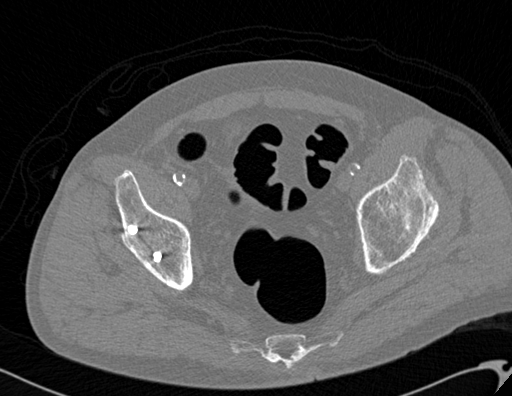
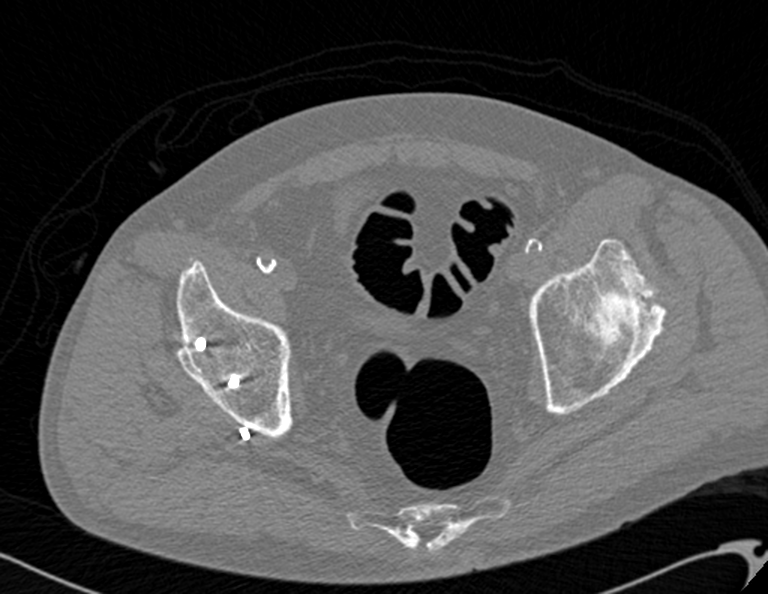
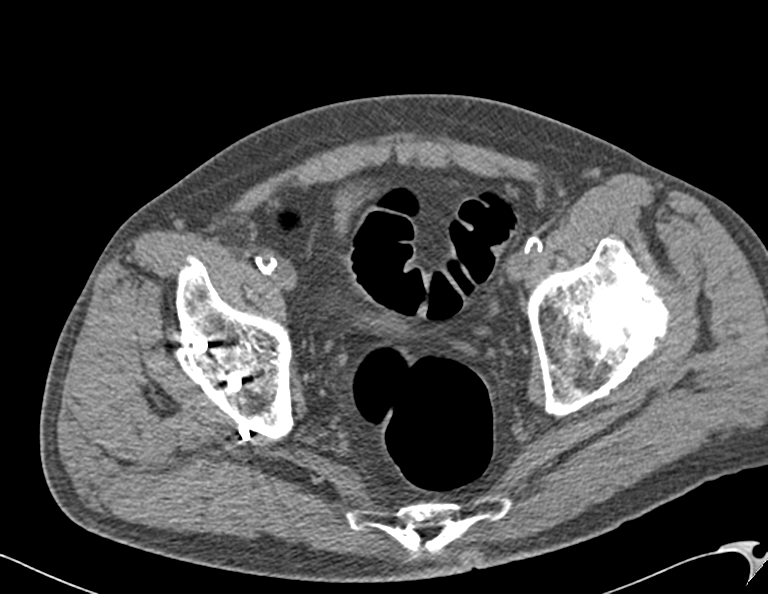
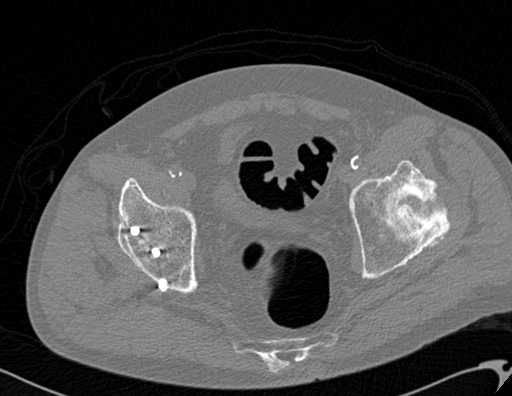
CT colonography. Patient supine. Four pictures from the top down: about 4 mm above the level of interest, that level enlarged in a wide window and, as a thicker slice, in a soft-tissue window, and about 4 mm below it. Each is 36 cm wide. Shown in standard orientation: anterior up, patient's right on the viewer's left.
Height: about 13 cm below the top of the iliac crests.
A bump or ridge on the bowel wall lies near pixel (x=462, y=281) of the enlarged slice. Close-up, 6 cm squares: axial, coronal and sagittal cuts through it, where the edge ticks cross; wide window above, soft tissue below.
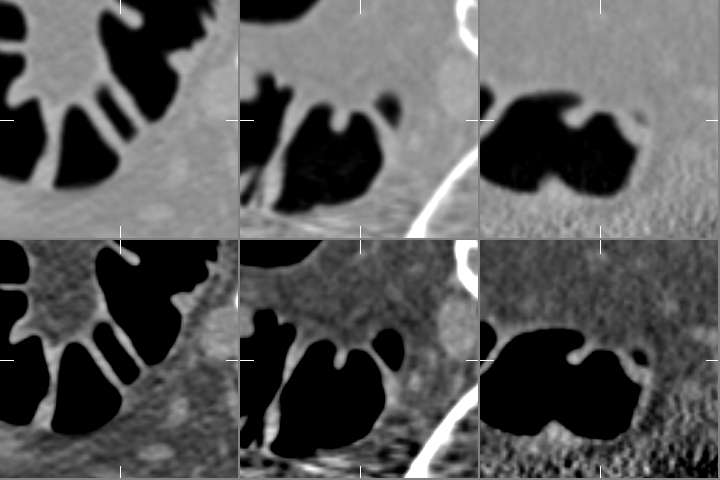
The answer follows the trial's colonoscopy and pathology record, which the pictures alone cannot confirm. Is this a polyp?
Likely a fold or residue; no polyp is recorded here or elsewhere in this colon.